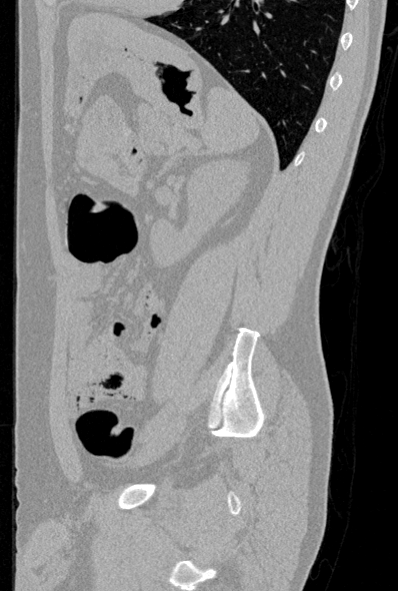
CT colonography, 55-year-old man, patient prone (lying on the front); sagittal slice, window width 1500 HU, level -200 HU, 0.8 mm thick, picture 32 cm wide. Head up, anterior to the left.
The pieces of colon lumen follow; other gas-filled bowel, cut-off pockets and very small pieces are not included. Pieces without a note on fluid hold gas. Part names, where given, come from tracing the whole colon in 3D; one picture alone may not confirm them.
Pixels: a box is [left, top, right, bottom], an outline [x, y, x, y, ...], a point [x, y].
The plane lies 5 cm left of the midline. Colon lumen: 2 pieces.
Transverse colon at [68, 195, 137, 262]: 3.8 cm wide, a trace of fluid. Sigmoid colon at [76, 410, 132, 456]: 2.6 cm wide.